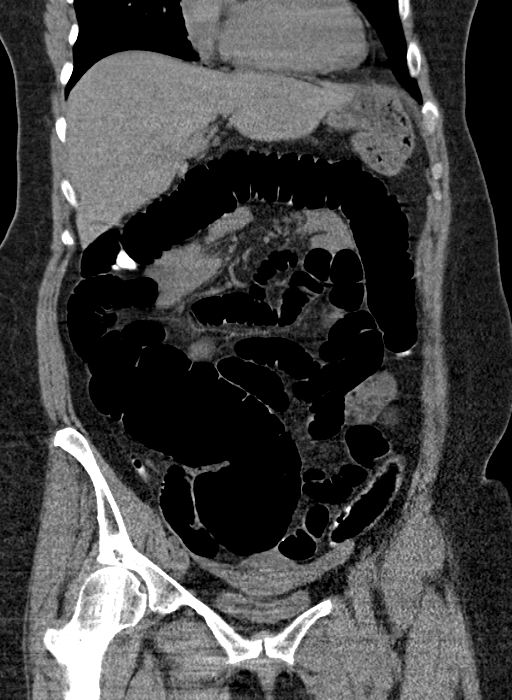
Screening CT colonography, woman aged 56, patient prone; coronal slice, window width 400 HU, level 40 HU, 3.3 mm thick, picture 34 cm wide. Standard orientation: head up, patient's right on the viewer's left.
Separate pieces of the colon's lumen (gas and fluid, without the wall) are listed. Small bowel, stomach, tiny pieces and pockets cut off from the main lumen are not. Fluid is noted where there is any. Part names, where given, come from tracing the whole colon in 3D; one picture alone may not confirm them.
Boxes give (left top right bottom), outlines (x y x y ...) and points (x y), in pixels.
Colon lumen: 4 pieces.
| Part | Side | Place | Width | Content |
| --- | --- | --- | --- | --- |
| stretch from the ascending colon to the cecum | on the patient's right | outline (115 334 118 336 113 348 121 341 138 348 134 370 140 366 144 349 172 347 189 361 186 372 194 364 212 366 216 381 222 380 244 393 239 399 241 404 248 398 254 399 282 425 276 435 289 437 299 469 281 475 297 476 299 489 288 522 273 545 237 550 203 522 195 482 206 473 228 469 232 465 230 459 184 462 129 432 123 410 116 418 95 403 90 387 94 375 92 361 107 337) | 5.7 cm | gas |
| right colic (hepatic) flexure | on the patient's right | (118 254 133 265) | 0.7 cm | fluid-filled, almost no gas, contrast-tagged, about 1470 HU |
| transverse colon running into the right colic (hepatic) flexure | across the midline | outline (233 155 352 163 381 184 406 224 412 344 397 350 387 344 385 335 393 330 381 326 369 305 352 218 340 199 330 203 327 191 317 205 301 203 293 189 287 199 281 197 278 180 272 199 257 186 253 191 250 177 247 197 231 186 233 206 168 247 155 242 159 254 149 254 148 262 126 251 133 219 179 194 188 172 198 166 209 171 210 164) | 3.4 cm | gas |
| sigmoid colon near the descending colon | on the patient's left | outline (389 466 397 467 398 480 383 509 358 532 341 536 340 540 336 538 335 523 339 517 346 508 362 497 364 492 378 479 379 473) | 1.6 cm | part gas, part fluid |